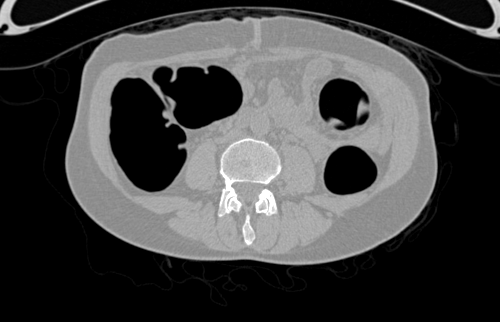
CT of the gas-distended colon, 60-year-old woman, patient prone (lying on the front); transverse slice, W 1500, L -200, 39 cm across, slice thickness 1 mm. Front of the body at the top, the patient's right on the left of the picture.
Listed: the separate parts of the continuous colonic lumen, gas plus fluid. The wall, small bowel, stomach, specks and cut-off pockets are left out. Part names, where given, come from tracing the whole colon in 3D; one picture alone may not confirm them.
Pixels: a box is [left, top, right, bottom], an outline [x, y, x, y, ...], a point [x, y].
Height: about 3 cm above the iliac crests. The open lumen of the colon shows in 4 places.
Stretch from the ascending colon to the cecum, on the patient's right, at [110, 78, 185, 191]: 4.7 cm wide, gas-filled, no fluid. Transverse colon, on the patient's right, at [153, 66, 241, 128]: 3.9 cm wide, gas only. Transverse colon, on the patient's left, at [319, 79, 367, 129]: 3.0 cm wide, gas only. Descending colon, on the patient's left, at [324, 146, 376, 194]: 3.6 cm wide, gas-filled, no fluid.
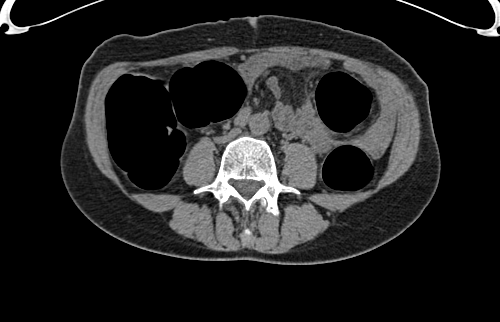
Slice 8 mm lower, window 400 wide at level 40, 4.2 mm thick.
Colon lumen: 4 pieces.
Stretch from the ascending colon to the cecum, on the patient's right, at [106, 75, 184, 187]: 4.8 cm wide, gas-filled, no fluid. Transverse colon, on the patient's right, at [172, 62, 243, 126]: 3.9 cm wide, gas-filled, no fluid. Transverse colon, on the patient's left, at [316, 73, 367, 130]: 3.4 cm wide, gas-filled, no fluid. Descending colon, on the patient's left, at [323, 147, 368, 188]: 3.1 cm wide, gas-filled, no fluid.
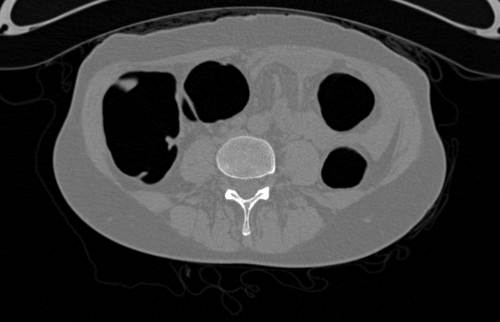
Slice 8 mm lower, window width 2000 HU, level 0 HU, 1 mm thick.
Colon lumen: 5 pieces.
Stretch from the ascending colon to the cecum, on the patient's right, at [103, 72, 178, 182]: 5.0 cm wide, gas only. Transverse colon, on the patient's right, at [183, 100, 195, 119]: 0.6 cm wide, gas only. Transverse colon, near the midline, at [184, 61, 248, 121]: 4.2 cm wide, filled with gas. Transverse colon, on the patient's left, at [318, 74, 373, 130]: 3.8 cm wide, gas-filled, no fluid. Descending colon, on the patient's left, at [322, 148, 365, 187]: 3.0 cm wide, no fluid.